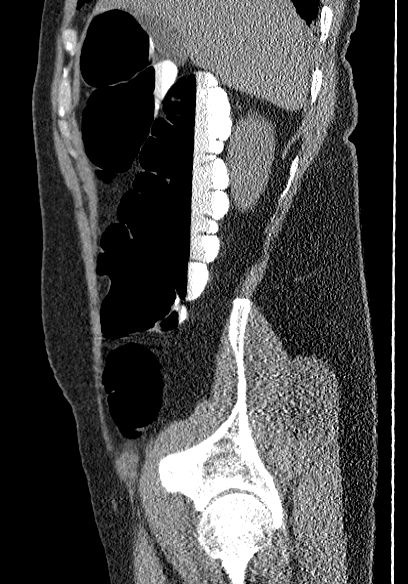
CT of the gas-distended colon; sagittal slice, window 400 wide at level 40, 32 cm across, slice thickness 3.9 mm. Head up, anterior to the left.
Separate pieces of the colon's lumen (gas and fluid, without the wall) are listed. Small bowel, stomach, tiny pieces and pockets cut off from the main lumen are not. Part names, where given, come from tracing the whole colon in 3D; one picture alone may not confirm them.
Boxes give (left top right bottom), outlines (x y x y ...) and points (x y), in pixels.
Position: supine (face up), as the fluid layers on the back side.
The plane lies 10 cm right of the midline. 5 separate pieces of colon lumen.
1. Loop of colon: (81 18 147 85); 4.3 cm wide; gas-filled, no fluid.
2. Loop of colon: outline (155 67 175 67 175 80 157 100 158 107 152 111 147 133 137 145 135 155 126 168 118 171 96 164 88 154 83 132 84 113 94 110 88 104 90 97 96 90 129 84); 4.5 cm wide; about 10% fluid, tagged bright, near 410 HU, up to 20 mm deep, fluid at (151 67 176 110).
3. Loop of colon: outline (191 75 212 75 230 109 232 132 216 156 227 168 223 191 230 199 216 221 216 258 205 263 208 277 196 297 181 297 174 287 173 301 150 325 110 336 102 327 102 306 112 286 109 273 98 271 106 253 102 241 117 224 135 239 132 223 120 220 118 210 127 193 143 194 134 188 139 174 171 184 171 175 143 167 141 154 150 137 161 139 152 133 155 121 174 128 168 118 182 118 164 107 182 104 174 93); 6.4 cm wide; 35% of it is fluid, tagged (380 HU), up to 38 mm deep, fluid at (184 75 232 298).
4. Loop of colon: (104 344 160 428); 3.6 cm wide; filled with gas.
5. Loop of colon: (163 314 185 327); 0.7 cm wide; fluid fills about 30%, tagged (320 HU), up to 8 mm deep, fluid at (176 315 185 323).